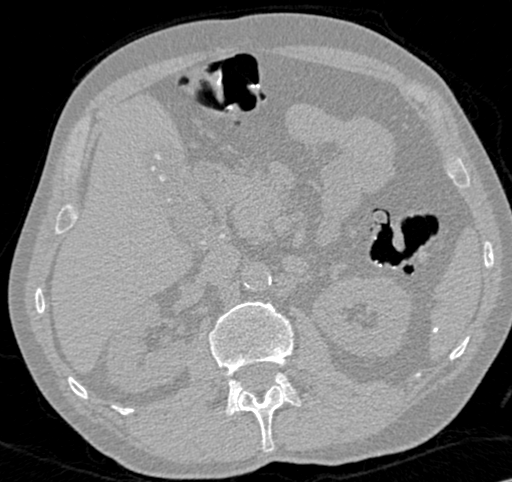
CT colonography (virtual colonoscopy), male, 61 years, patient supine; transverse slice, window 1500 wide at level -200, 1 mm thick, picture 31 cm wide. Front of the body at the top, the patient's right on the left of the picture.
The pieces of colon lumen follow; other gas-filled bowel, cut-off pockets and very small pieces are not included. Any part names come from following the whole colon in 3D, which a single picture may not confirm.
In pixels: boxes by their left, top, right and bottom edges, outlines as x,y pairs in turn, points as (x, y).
Level: about 7 cm above the top of the iliac crests. The open lumen of the colon shows in 2 places.
1. Transverse colon, near the midline: outline (242,54,251,56,256,62,257,82,251,81,245,85,249,93,255,97,254,106,244,110,238,102,234,101,220,109,214,107,212,103,206,103,202,93,204,90,210,91,220,105,223,105,225,101,222,67,220,64,211,71,211,65); 1.8 cm wide; gas, with bright residue at its wall.
2. Descending colon near the splenic flexure, on the patient's left: outline (417,216,423,218,426,216,434,217,437,222,435,233,431,233,408,257,404,257,397,264,385,260,381,262,372,258,372,246,382,230,382,224,386,224,388,220,388,226,392,233,391,245,397,252,402,253,406,248,402,225,406,219); 1.6 cm wide; gas only.